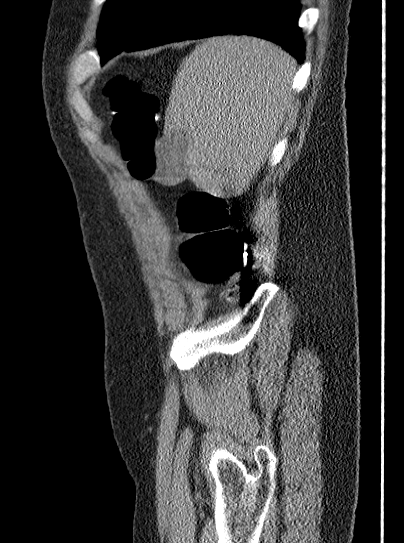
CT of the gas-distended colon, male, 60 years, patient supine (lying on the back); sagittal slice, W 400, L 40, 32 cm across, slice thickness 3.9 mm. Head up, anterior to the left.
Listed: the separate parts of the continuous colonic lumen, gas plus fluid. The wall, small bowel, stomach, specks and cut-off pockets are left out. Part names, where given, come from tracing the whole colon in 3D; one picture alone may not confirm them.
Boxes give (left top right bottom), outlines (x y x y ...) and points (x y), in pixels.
The plane lies 12 cm right of the midline. Colon lumen: 3 pieces.
1. Transverse colon near the right colic (hepatic) flexure: outline (117 81 131 86 154 103 151 111 153 135 148 148 153 157 153 168 146 176 137 176 129 168 129 163 139 159 145 152 125 158 125 141 114 128 120 111 115 105 115 91 108 88); 2.8 cm wide; filled with gas.
2. Ascending colon: (178 194 228 231); 2.9 cm wide; gas-filled, no fluid.
3. Stretch from the ascending colon to the cecum: (183 231 244 279); 3.5 cm wide; a little fluid, up to 3 mm deep, fluid at (241 255 244 268).